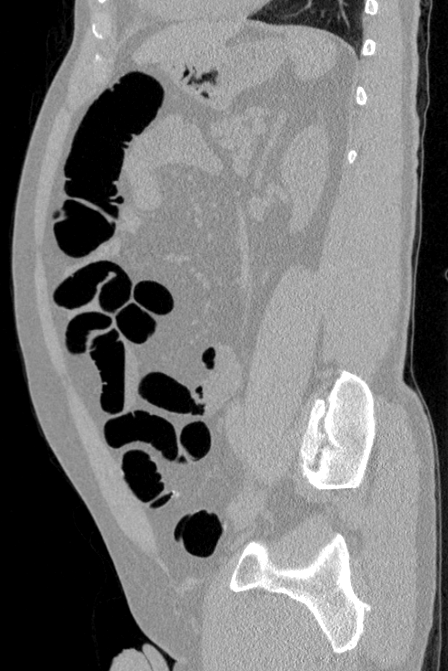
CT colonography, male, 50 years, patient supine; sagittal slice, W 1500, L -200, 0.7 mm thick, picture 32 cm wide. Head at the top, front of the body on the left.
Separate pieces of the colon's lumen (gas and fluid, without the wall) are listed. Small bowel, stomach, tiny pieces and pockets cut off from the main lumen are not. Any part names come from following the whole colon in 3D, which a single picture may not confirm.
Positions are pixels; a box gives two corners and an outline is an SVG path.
The plane lies 5 cm left of the midline. 5 separate pieces of colon lumen.
Transverse colon at outline M67 200L75 201L98 212L110 225L114 224L113 232L106 240L80 256L70 255L62 250L54 230L56 223L68 218L63 208Z: 2.9 cm wide, filled with gas. Transverse colon near the left colic (splenic) flexure at outline M136 72L155 79L162 97L155 115L140 133H130L131 138L122 141L126 146L121 147L118 176L111 181L116 191L108 196L110 200L119 196L122 199L108 202L116 207L115 216L89 200L69 195L65 184L72 179L66 176L65 166L89 108L106 89L113 92L122 77Z: 3.8 cm wide, filled with gas. Sigmoid colon at x1=123 y1=450 x2=162 y2=501: 2.1 cm wide, filled with gas. Sigmoid colon at x1=152 y1=494 x2=170 y2=507: 0.4 cm wide, no fluid. Sigmoid colon at outline M200 511H204L209 515H215L220 525H225V529L221 530L213 550L204 556L188 551L181 534L176 539L175 536V530L179 522L185 516H187L188 520Z: 2.6 cm wide, a trace of fluid.